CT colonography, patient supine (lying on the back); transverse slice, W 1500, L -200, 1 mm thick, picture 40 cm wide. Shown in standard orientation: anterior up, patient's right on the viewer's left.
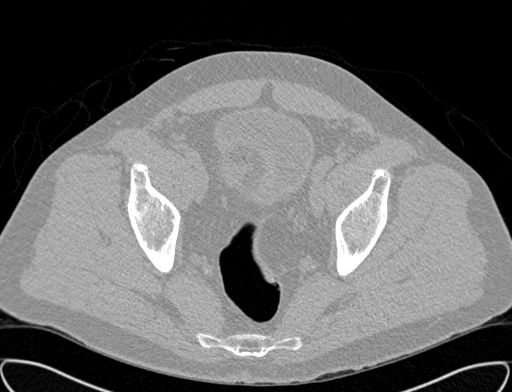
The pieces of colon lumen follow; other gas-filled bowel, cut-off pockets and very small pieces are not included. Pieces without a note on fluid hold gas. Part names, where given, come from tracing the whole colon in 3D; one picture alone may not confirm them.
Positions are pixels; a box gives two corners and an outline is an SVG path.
Level: about 11 cm below the iliac crests. One piece of colon lumen.
| Part | Side | Place | Width |
| --- | --- | --- | --- |
| upper rectum or lowest sigmoid colon | near the midline | outline M249 225L252 229V260L264 281L277 285L279 292L274 313L261 321L245 313L226 292L220 265L223 250Z | 3.0 cm |